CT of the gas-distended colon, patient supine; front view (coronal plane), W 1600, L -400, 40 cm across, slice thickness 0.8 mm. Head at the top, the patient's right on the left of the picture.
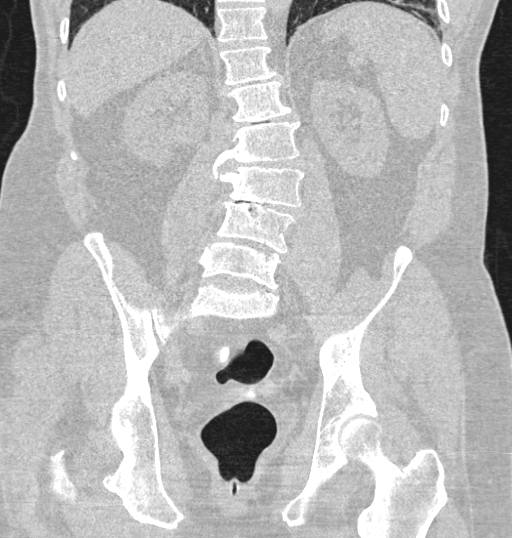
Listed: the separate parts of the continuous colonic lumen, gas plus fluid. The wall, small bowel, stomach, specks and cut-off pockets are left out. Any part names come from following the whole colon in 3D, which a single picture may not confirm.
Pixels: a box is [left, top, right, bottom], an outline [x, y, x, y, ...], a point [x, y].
The open lumen of the colon shows in 2 places.
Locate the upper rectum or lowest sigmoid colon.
Near the midline, outline [251, 341, 261, 342, 272, 355, 271, 365, 266, 373, 261, 378, 254, 380, 251, 378, 251, 382, 243, 382, 232, 377, 227, 377, 224, 382, 220, 382, 216, 376, 217, 373, 225, 370, 237, 357, 243, 355], 2.3 cm wide, no fluid.
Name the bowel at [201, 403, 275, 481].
Rectum, 4.3 cm wide, filled with gas.